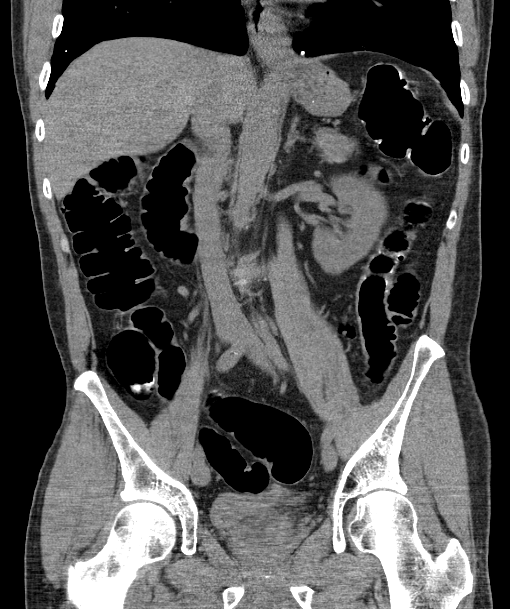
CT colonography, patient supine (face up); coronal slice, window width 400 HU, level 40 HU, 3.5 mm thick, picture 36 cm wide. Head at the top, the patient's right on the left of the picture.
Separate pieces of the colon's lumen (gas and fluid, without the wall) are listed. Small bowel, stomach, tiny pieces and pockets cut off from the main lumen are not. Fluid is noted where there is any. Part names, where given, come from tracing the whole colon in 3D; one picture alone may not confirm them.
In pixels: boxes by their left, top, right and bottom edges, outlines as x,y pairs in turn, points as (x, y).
7 separate pieces of colon lumen.
1. Ascending colon near the cecum, on the patient's right: outline (80,180,96,192,91,197,102,197,100,204,110,199,118,206,119,213,106,222,110,225,124,216,128,228,114,238,128,236,126,240,132,243,121,251,137,249,136,259,151,270,132,280,134,285,149,282,150,290,130,306,103,307,97,296,111,292,89,288,91,281,113,272,104,270,87,275,83,270,83,257,103,251,98,244,86,251,75,249,74,236,89,229,71,229,66,214,75,210,67,207,65,200,77,195,74,189); 2.1 cm wide.
2. Hepatic flexure, on the patient's right: outline (126,157,131,160,134,169,133,172,121,184,113,188,105,187,99,179,92,176,93,171,99,171,100,167,102,167,104,164,109,164,111,161,114,161,119,167,122,167,123,165,120,159); 1.7 cm wide.
3. Cecum, on the patient's right: (l=109, t=332, r=152, b=395); 2.8 cm wide; a trace of fluid.
4. Sigmoid colon, near the midline: outline (226,400,266,407,297,421,306,432,310,446,308,466,302,476,292,482,278,479,273,474,274,457,255,452,236,435,234,428,224,427,213,411,216,405); 3.1 cm wide.
5. Descending colon near the sigmoid colon, on the patient's left: outline (369,278,377,278,384,283,379,303,384,325,392,327,391,334,394,336,387,340,391,346,391,356,386,358,383,365,380,366,372,363,376,359,367,348,363,318,359,309,361,289); 1.6 cm wide.
6. Descending colon running into the left colic (splenic) flexure, on the patient's left: outline (379,66,393,68,397,81,404,82,400,88,409,92,420,106,419,121,427,123,418,130,418,138,424,137,435,123,445,126,449,161,442,170,432,173,422,168,412,158,411,145,404,148,402,156,388,154,380,147,383,137,372,136,361,109,370,71); 3.6 cm wide; gas, with bright residue at its wall.
7. Descending colon, on the patient's left: outline (393,237,400,239,405,244,404,246,398,249,402,250,400,253,392,255,394,257,394,262,392,262,389,267,391,272,382,273,379,275,368,275,368,272,371,269,370,265,375,259,374,257,378,257,378,253,384,249,392,249,394,247,387,243,387,240); 1.4 cm wide; part gas, part fluid.